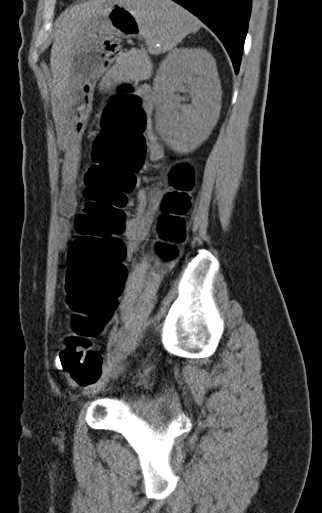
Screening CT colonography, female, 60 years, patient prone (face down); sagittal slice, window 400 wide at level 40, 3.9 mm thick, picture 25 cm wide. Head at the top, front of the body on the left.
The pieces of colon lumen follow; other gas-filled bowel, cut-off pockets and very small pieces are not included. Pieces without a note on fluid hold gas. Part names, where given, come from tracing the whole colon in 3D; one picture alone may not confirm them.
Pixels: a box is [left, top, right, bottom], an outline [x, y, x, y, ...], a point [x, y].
The plane lies 6 cm left of the midline. The open lumen of the colon shows in 8 places.
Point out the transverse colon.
[66, 238, 126, 319], 4.1 cm wide; [74, 315, 101, 334], 1.2 cm wide; outline [119, 95, 136, 97, 144, 115, 140, 131, 144, 139, 143, 160, 136, 171, 130, 172, 134, 176, 131, 188, 127, 192, 118, 190, 124, 197, 123, 204, 108, 204, 123, 214, 120, 230, 107, 235, 82, 232, 77, 227, 77, 218, 89, 216, 91, 213, 85, 210, 88, 204, 99, 202, 85, 194, 91, 186, 87, 174, 101, 164, 94, 158, 95, 144, 103, 130, 103, 117, 112, 99], 3.8 cm wide.
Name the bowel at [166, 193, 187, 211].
Descending colon, 1.4 cm wide.
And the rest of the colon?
Sigmoid colon, outline [70, 341, 85, 343, 76, 342, 72, 345, 73, 350, 77, 354, 81, 353, 78, 358, 78, 363, 80, 365, 85, 363, 89, 352, 96, 353, 100, 356, 101, 363, 99, 374, 95, 380, 86, 384, 81, 384, 66, 368, 64, 368, 60, 354, 69, 346], 1.5 cm wide, gas-filled; some tagged residue lies along the wall.
Descending colon near the sigmoid colon, [159, 245, 175, 256], 0.7 cm wide.
Descending colon, [161, 216, 183, 241], 1.6 cm wide.
Descending colon, [172, 168, 191, 187], 1.4 cm wide.